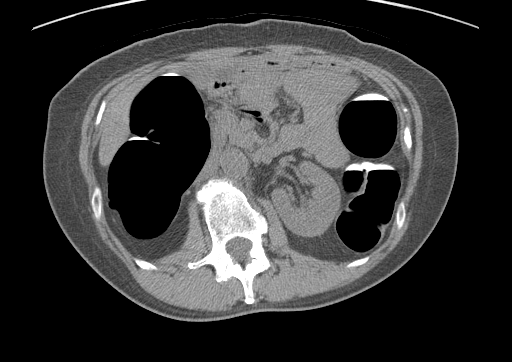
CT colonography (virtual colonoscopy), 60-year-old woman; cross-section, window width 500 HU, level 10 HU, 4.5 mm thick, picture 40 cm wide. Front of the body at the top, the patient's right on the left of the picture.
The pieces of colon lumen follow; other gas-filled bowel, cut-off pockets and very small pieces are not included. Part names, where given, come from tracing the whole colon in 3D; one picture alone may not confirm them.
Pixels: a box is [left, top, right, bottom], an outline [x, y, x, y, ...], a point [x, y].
Patient prone: fluid settles along the front wall.
Height: about 10 cm above the top of the iliac crests. The open lumen of the colon shows in 4 places.
| Part | Side | Place | Width | Content |
| --- | --- | --- | --- | --- |
| transverse colon running into the right colic (hepatic) flexure | on the patient's right | [109, 77, 209, 237] | 5.7 cm | gas, with bright residue at its wall |
| descending colon | on the patient's left | [337, 214, 378, 249] | 2.4 cm | filled with gas |
| transverse colon | on the patient's left | [340, 94, 395, 156] | 4.3 cm | fluid fills about 5%, contrast-tagged, about 800 HU, up to 6 mm deep, fluid at [355, 94, 387, 101] |
| descending colon | on the patient's left | [346, 163, 398, 221] | 2.4 cm | 15% of it is fluid, contrast-tagged, about 730 HU, up to 8 mm deep, fluid at [347, 163, 392, 172] |